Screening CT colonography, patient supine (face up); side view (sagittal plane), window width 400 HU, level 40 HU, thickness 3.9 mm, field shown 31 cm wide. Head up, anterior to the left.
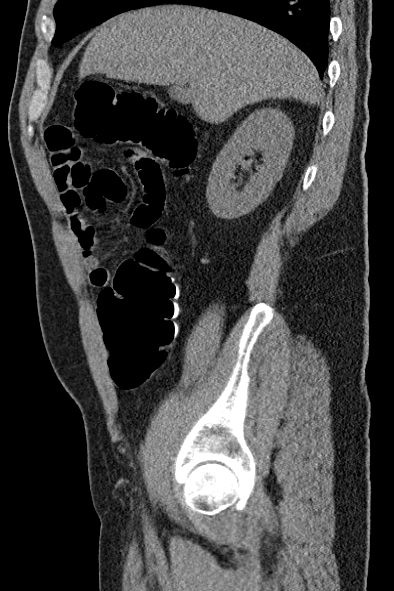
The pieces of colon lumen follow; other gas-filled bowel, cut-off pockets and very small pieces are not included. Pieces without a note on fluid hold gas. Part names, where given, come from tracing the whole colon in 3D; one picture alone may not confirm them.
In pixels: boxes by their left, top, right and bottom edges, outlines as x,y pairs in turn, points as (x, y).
The plane lies 7 cm right of the midline. 4 separate pieces of colon lumen.
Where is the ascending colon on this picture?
Right colic (hepatic) flexure running into the ascending colon, outline (88,83,110,88,113,109,119,102,118,95,122,100,125,94,136,94,144,101,153,101,155,115,162,111,165,118,172,111,175,122,183,118,194,141,192,160,172,166,172,158,155,153,142,138,99,139,96,131,84,135,83,128,75,125,80,118,76,92,87,94), 3.1 cm wide; outline (144,250,153,252,161,260,162,265,153,265,140,260,137,257,137,255), 0.9 cm wide; (l=150, t=233, r=162, b=241), 0.7 cm wide.
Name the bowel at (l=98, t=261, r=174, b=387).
Cecum near the ascending colon, 4.6 cm wide, gas, with bright residue at its wall.